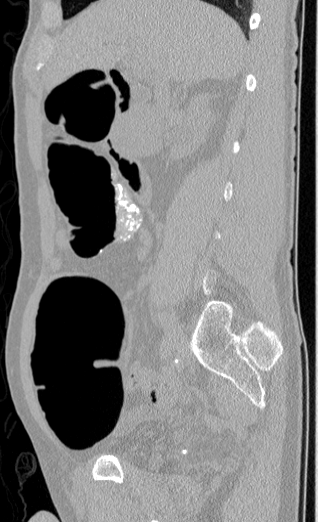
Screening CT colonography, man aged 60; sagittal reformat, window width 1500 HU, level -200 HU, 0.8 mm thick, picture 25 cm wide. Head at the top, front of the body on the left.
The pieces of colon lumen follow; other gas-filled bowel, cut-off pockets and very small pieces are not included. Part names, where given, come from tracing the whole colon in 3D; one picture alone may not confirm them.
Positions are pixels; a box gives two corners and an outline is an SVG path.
Patient supine (face up): fluid settles along the back wall.
The plane lies 4 cm right of the midline. Colon lumen: 3 pieces.
1. Cecum near the ascending colon: x1=31 y1=276 x2=124 y2=448; 6.6 cm wide; no fluid.
2. Right colic (hepatic) flexure: x1=45 y1=70 x2=114 y2=141; 3.7 cm wide; gas-filled, no fluid.
3. Transverse colon: outline M53 143L77 145L107 162L114 173L113 182L122 185L125 199L141 212L139 227L126 241H111L87 257L75 252L70 242L76 235L72 230L82 226L72 224L56 202L48 166V150Z; 4.8 cm wide; 20% of it is fluid, tagged bright, near 310 HU, up to 24 mm deep, fluid at x1=110 y1=171 x2=115 y2=181 and x1=111 y1=183 x2=141 y2=242.